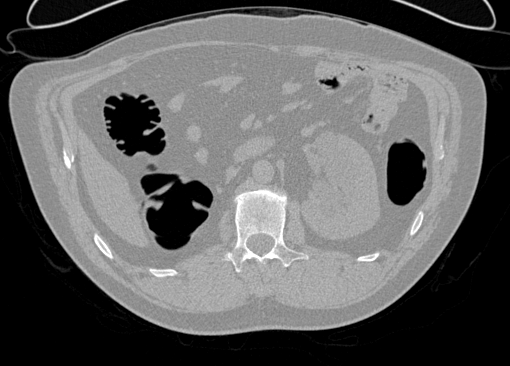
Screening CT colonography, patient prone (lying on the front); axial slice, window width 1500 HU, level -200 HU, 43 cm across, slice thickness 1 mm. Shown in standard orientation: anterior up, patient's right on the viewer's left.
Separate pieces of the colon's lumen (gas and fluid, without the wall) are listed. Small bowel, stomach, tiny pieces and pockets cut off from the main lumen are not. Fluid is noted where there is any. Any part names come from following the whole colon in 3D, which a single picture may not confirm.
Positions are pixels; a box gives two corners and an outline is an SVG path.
The slice lies about 9 cm above the iliac crests. Colon lumen: 3 pieces.
1. Hepatic flexure, on the patient's right: x1=104 y1=94 x2=164 y2=155; 3.0 cm wide.
2. Hepatic flexure running into the ascending colon, on the patient's right: outline M153 174L175 175L182 184L197 181L212 196L209 206L191 200L193 208L206 212L207 216L189 233L188 240L176 248L162 246L156 239L158 235L149 227L148 209L157 211L164 203L162 199L152 197L165 193L175 182L171 180L147 193L141 180Z; 3.3 cm wide.
3. Descending colon, on the patient's left: x1=387 y1=143 x2=425 y2=204; 3.0 cm wide.